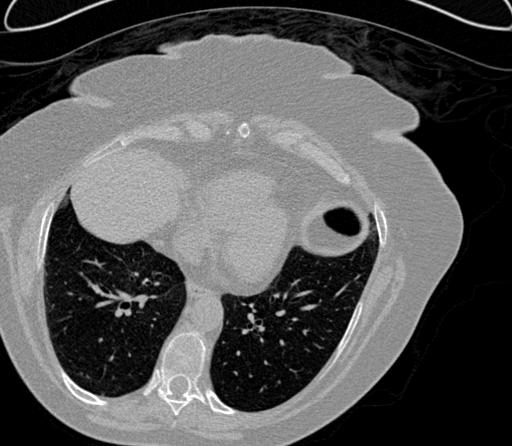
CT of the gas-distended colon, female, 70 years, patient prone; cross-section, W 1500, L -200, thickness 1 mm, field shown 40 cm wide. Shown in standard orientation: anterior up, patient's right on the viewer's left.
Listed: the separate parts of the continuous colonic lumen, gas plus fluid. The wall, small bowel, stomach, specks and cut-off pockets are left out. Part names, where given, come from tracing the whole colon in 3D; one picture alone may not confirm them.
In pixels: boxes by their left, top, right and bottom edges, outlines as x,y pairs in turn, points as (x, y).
Height: about 21 cm above the iliac crests. Colon lumen: one piece.
1. Loop of colon, on the patient's left: (l=324, t=208, r=359, b=235); 1.9 cm wide; gas only.